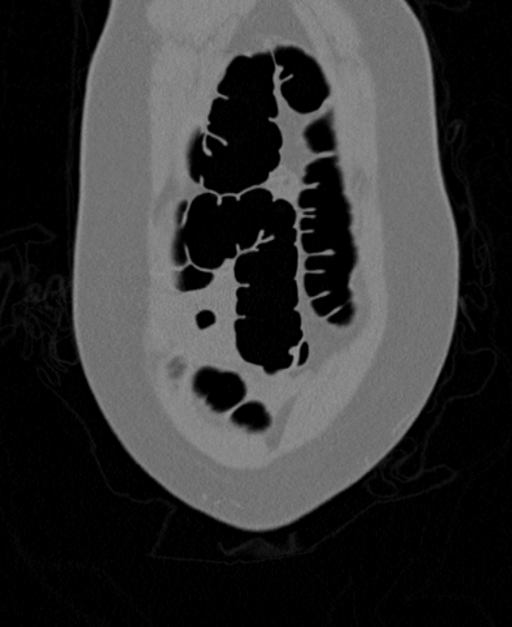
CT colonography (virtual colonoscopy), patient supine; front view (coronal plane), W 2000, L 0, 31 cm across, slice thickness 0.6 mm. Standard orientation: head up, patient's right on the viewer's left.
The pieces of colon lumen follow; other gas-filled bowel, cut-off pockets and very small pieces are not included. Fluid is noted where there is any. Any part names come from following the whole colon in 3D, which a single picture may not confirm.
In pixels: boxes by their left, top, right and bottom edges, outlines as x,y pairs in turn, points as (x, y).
8 separate pieces of colon lumen.
Colonic loop, across the midline, at outline (254,189,267,190,272,202,283,199,294,211,297,301,292,309,299,315,301,337,287,349,288,367,272,372,244,359,237,346,235,322,246,317,237,312,237,291,250,284,237,281,235,266,240,255,258,252,259,244,275,236,262,238,260,228,249,247,236,243,234,256,215,268,195,264,185,243,183,262,176,252,196,197,213,194,220,206,223,197,239,201): 3.4 cm wide. Colonic loop, near the midline, at (l=190, t=53, r=281, b=193): 3.2 cm wide. Colonic loop, near the midline, at (l=195, t=369, r=244, b=410): 2.1 cm wide. Colonic loop, near the midline, at (l=233, t=403, r=267, b=428): 1.4 cm wide. Colonic loop, on the patient's left, at (l=275, t=48, r=327, b=112): 2.4 cm wide. Colonic loop, on the patient's left, at (l=299, t=158, r=354, b=324): 2.1 cm wide. Colonic loop, on the patient's left, at (l=299, t=343, r=307, b=364): 0.5 cm wide. Colonic loop, on the patient's left, at (l=306, t=120, r=333, b=152): 1.4 cm wide.